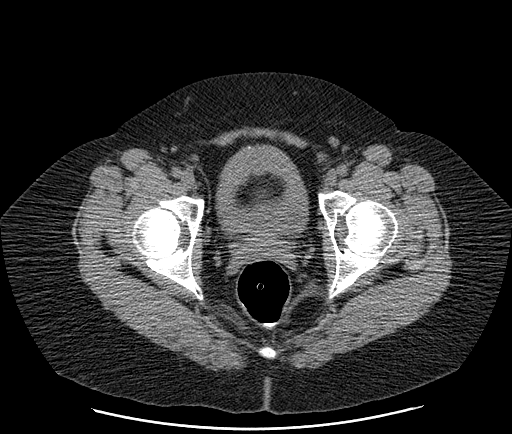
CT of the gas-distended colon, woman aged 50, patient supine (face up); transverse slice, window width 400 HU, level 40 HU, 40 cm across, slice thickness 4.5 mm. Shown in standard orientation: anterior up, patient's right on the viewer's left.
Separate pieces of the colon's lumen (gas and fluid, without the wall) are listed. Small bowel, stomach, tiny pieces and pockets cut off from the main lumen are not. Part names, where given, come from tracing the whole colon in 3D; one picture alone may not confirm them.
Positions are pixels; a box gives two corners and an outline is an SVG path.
Height: about 13 cm below the top of the iliac crests. Colon lumen: one piece.
1. Rectum, near the midline: x1=239 y1=263 x2=288 y2=325; 3.8 cm wide; a little fluid, contrast-tagged, about 380 HU, up to 4 mm deep, fluid at x1=263 y1=321 x2=275 y2=325.